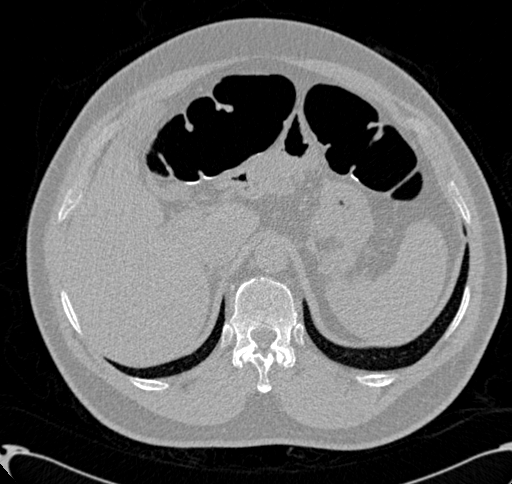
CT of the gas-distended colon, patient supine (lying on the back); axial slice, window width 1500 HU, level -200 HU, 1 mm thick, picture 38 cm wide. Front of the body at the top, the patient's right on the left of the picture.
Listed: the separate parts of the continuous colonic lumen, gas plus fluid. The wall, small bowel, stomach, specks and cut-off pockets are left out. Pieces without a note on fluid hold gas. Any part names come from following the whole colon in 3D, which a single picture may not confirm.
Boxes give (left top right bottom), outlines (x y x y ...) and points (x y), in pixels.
Level: about 13 cm above the top of the iliac crests. The open lumen of the colon shows in 3 places.
1. Loop of colon, on the patient's right: outline (270 75 291 82 295 96 279 133 264 150 210 179 202 179 204 173 198 169 196 184 178 178 159 151 156 155 167 174 150 169 147 155 154 151 155 140 167 123 180 114 184 128 193 131 194 125 187 116 193 101 208 97 216 111 231 113 233 105 218 101 213 94 223 78); 4.2 cm wide; a little fluid, contrast-tagged, about 380 HU, up to 4 mm deep, fluid at (201 174 212 179).
2. Loop of colon, on the patient's left: outline (318 84 339 87 375 110 377 120 366 124 367 130 377 128 369 146 383 136 385 126 394 128 416 160 401 180 384 191 376 190 353 173 355 164 346 173 332 169 326 158 331 143 318 140 304 112 307 93); 4.1 cm wide.
3. Loop of colon, on the patient's left: outline (416 173 419 173 421 178 421 184 417 194 410 199 400 199 393 197 392 194 395 190 408 181); 1.2 cm wide.